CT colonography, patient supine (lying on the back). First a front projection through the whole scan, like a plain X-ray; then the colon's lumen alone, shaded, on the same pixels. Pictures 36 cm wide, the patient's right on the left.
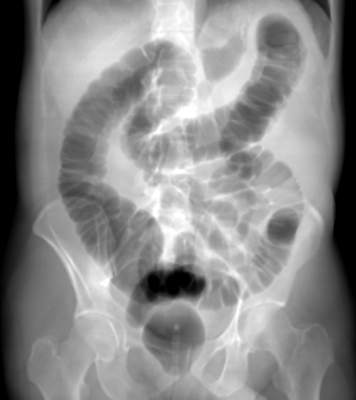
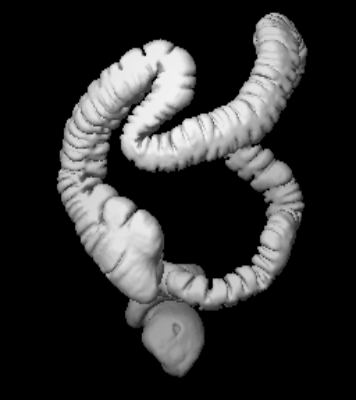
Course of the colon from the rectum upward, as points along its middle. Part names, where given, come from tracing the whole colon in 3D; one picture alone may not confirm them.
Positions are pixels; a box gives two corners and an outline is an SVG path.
Rectum: (x=181, y=367), (x=189, y=330), (x=161, y=321), (x=145, y=310).
Rectosigmoid region: (x=145, y=310), (x=163, y=286), (x=192, y=279).
Sigmoid colon: (x=192, y=279), (x=163, y=277), (x=181, y=285), (x=180, y=286), (x=204, y=298), (x=241, y=292), (x=271, y=270), (x=281, y=235).
Junction of the sigmoid and descending colon: (x=281, y=235), (x=285, y=228), (x=285, y=198), (x=276, y=179).
Descending colon: (x=276, y=179), (x=246, y=158), (x=251, y=124), (x=273, y=90), (x=290, y=57).
Left colic (splenic) flexure: (x=290, y=57), (x=275, y=34), (x=279, y=58).
Transverse colon: (x=279, y=58), (x=266, y=94), (x=243, y=122), (x=209, y=137), (x=175, y=151), (x=136, y=149), (x=149, y=115), (x=173, y=86), (x=175, y=76).
Hepatic flexure: (x=175, y=76), (x=145, y=69), (x=116, y=95).
Ascending colon: (x=116, y=95), (x=95, y=118), (x=82, y=149), (x=76, y=185), (x=87, y=208).
Cecum-ascending junction: (x=87, y=208), (x=108, y=237).
Cecum: (x=108, y=237), (x=134, y=262).
Centerline length 141 cm. Gas 1,610 mL, fluid 80 mL. The lumen is widest in the cecum (4.8 cm). The splenic flexure is 15 cm and the hepatic flexure 11 cm above the iliac crests.